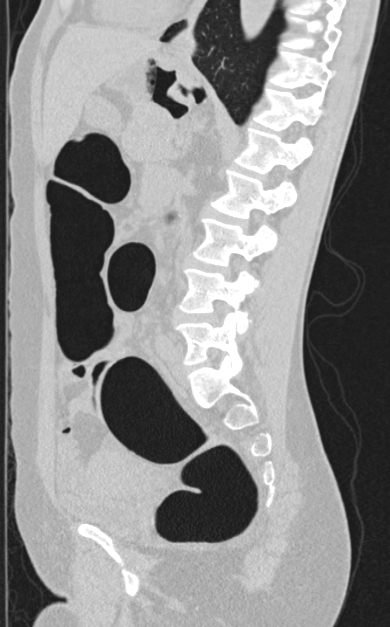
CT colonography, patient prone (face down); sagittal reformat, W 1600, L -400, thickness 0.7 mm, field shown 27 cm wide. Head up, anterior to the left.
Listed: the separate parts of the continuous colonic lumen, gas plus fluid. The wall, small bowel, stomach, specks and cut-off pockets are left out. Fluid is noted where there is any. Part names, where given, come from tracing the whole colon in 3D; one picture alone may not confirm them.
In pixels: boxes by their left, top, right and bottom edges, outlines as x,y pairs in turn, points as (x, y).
The plane lies 2 cm left of the midline. Colon lumen: 5 pieces.
1. Transverse colon: (l=47, t=180, r=113, b=360); 4.2 cm wide.
2. Transverse colon: (l=54, t=133, r=129, b=203); 3.6 cm wide.
3. Sigmoid colon near the rectum: outline (127,357,141,359,153,368,204,435,202,444,184,458,173,462,147,459,123,444,108,426,102,410,102,385,110,368); 4.9 cm wide.
4. Sigmoid colon: (l=108, t=242, r=154, b=310); 3.1 cm wide.
5. Rectum: (l=148, t=446, r=256, b=542); 3.8 cm wide; under 5% fluid, up to 6 mm deep, fluid at (l=148, t=514, r=156, b=530).